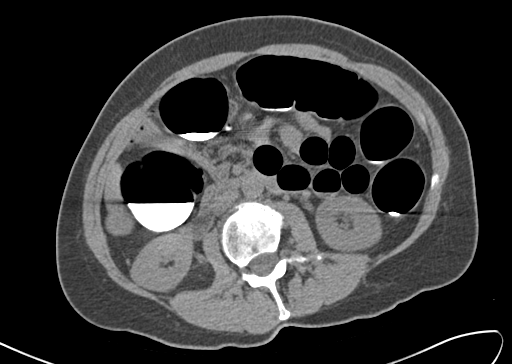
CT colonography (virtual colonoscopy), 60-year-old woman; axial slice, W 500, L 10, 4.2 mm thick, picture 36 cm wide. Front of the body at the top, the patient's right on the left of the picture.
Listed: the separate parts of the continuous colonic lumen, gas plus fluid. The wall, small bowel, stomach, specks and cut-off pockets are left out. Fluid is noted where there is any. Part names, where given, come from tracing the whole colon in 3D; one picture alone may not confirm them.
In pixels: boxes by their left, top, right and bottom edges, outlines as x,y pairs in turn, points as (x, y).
Position: supine (face up), as the fluid layers on the posterior side.
Level: about 7 cm above the top of the iliac crests. Colon lumen: 5 pieces.
Ascending colon near the hepatic flexure, on the patient's right, at (l=122, t=152, r=201, b=230): 4.2 cm wide, about 35% fluid, contrast-tagged, about 840 HU, up to 22 mm deep, fluid at (l=128, t=200, r=192, b=230). Transverse colon near the hepatic flexure, on the patient's right, at (l=161, t=79, r=226, b=132): 3.6 cm wide, gas, with bright residue at its wall. Transverse colon, on the patient's left, at (l=237, t=56, r=374, b=117): 3.5 cm wide, a little fluid, tagged bright, near 310 HU, up to 4 mm deep, fluid at (l=269, t=107, r=289, b=111). Transverse colon, on the patient's left, at (l=361, t=108, r=411, b=162): 3.2 cm wide. Descending colon, on the patient's left, at (l=373, t=160, r=423, b=212): 3.2 cm wide, gas-filled; some tagged residue lies along the wall.
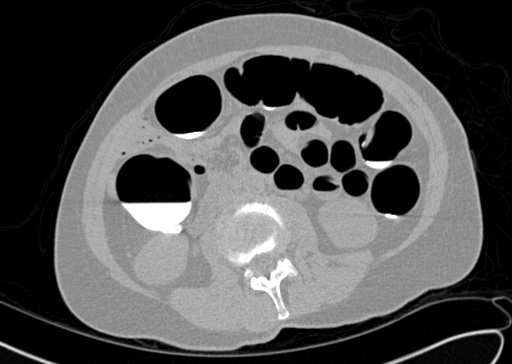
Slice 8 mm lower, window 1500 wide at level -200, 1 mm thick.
5 separate pieces of colon lumen.
Ascending colon, on the patient's right, at (l=116, t=155, r=190, b=233): 4.7 cm wide, about 35% fluid, tagged (860 HU), up to 24 mm deep, fluid at (l=122, t=200, r=190, b=233). Transverse colon, on the patient's right, at (l=155, t=75, r=220, b=132): 3.6 cm wide, gas, with bright residue at its wall. Transverse colon, on the patient's left, at outline (260,56,304,60,309,70,313,64,324,64,350,71,380,90,381,104,366,118,351,124,341,122,338,115,319,113,296,90,289,103,273,110,264,108,261,98,255,104,247,104,227,88,225,73,234,68,241,76,244,63): 3.4 cm wide, under 5% fluid, tagged (450 HU), up to 5 mm deep, fluid at (l=264, t=104, r=278, b=110). Transverse colon, on the patient's left, at outline (387,111,396,112,406,119,410,126,410,138,386,166,373,167,366,163,360,147,365,149,370,144,375,134,376,123): 2.5 cm wide, fluid fills about 10%, contrast-tagged, about 930 HU, up to 6 mm deep, fluid at (l=366, t=160, r=389, b=168). Descending colon, on the patient's left, at (l=371, t=165, r=418, b=214): 3.2 cm wide, gas-filled; some tagged residue lies along the wall.
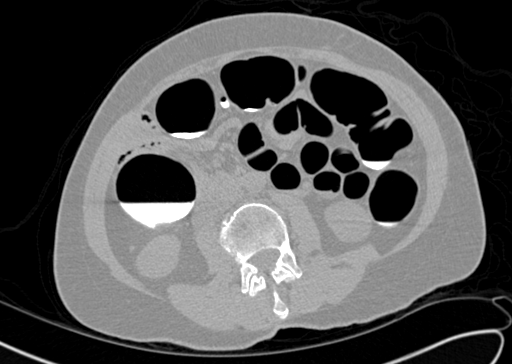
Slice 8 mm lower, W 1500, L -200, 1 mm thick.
5 separate pieces of colon lumen.
Ascending colon, on the patient's right, at (l=117, t=155, r=194, b=227): 4.8 cm wide, fluid fills about 30%, tagged (710 HU), up to 20 mm deep, fluid at (l=121, t=199, r=193, b=227). Transverse colon, on the patient's right, at (l=156, t=79, r=214, b=132): 3.5 cm wide, gas-filled; some tagged residue lies along the wall. Transverse colon, near the midline, at (l=221, t=56, r=293, b=111): 3.2 cm wide. Transverse colon, on the patient's left, at outline (324,69,363,78,383,93,386,103,370,114,376,117,386,110,389,113,375,122,370,131,381,127,385,130,397,119,409,126,410,141,397,149,383,167,372,168,363,162,359,143,350,135,350,130,357,126,355,123,340,122,315,100,312,78): 3.3 cm wide, about 5% fluid, tagged bright, near 1020 HU, up to 7 mm deep, fluid at (l=363, t=159, r=388, b=168). Descending colon, on the patient's left, at (l=370, t=171, r=416, b=225): 3.0 cm wide, about 5% fluid, tagged (430 HU), up to 4 mm deep, fluid at (l=378, t=221, r=397, b=225).